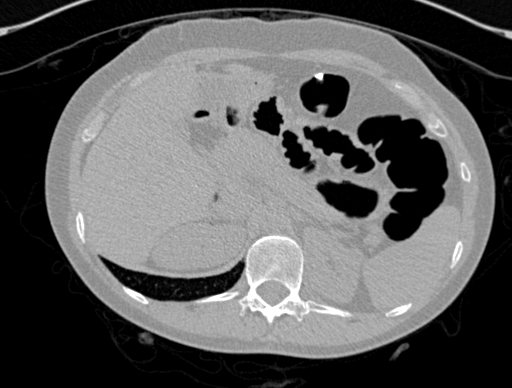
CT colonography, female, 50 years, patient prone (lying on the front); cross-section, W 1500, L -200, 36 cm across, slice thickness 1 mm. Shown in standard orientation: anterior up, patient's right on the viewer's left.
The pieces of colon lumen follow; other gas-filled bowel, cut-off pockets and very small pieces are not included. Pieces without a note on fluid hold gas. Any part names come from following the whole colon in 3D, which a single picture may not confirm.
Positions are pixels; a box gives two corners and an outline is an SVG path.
The slice lies about 13 cm above the iliac crests. 2 separate pieces of colon lumen.
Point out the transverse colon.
On the patient's left, x1=301 y1=74 x2=348 y2=116, 1.9 cm wide, gas, with bright residue at its wall.
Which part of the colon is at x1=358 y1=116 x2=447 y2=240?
Descending colon near the left colic (splenic) flexure, 3.5 cm wide.